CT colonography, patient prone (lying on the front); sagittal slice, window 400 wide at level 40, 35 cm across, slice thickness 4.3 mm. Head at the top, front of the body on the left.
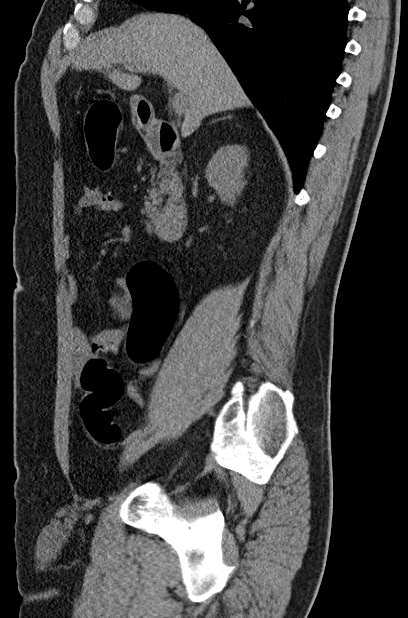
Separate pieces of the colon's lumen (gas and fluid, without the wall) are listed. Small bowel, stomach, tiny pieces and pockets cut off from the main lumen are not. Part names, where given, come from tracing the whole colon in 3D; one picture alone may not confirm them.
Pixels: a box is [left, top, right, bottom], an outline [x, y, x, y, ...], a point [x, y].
The plane lies 4 cm right of the midline. The open lumen of the colon shows in 3 places.
1. Colon: outline [92, 361, 99, 361, 106, 370, 113, 370, 122, 384, 120, 395, 99, 409, 102, 413, 106, 412, 109, 415, 108, 426, 115, 427, 117, 430, 116, 437, 109, 442, 100, 440, 91, 433, 80, 406, 87, 396, 96, 393, 92, 388, 85, 388, 82, 382, 83, 372]; 2.4 cm wide; gas only.
2. Colon: [86, 101, 119, 168]; 2.6 cm wide; filled with gas.
3. Colon: [128, 263, 176, 359]; 3.6 cm wide; no fluid.